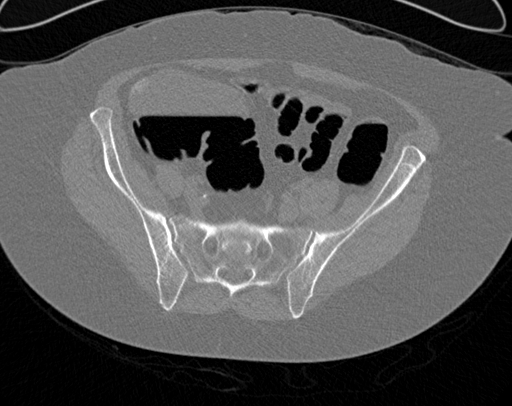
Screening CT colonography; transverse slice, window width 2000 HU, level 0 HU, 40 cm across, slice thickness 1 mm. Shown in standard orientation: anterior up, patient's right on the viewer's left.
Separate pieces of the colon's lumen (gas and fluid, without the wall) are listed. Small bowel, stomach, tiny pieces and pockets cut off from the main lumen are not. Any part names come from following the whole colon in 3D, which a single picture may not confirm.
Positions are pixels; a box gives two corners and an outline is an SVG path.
Position: prone (face down), as the fluid layers on the front side.
Height: about 6 cm below the iliac crests. 2 separate pieces of colon lumen.
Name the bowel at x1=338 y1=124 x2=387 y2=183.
Sigmoid colon near the descending colon, 2.7 cm wide, filled with gas.
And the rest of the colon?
Cecum near the ascending colon, on the patient's right, outline M171 90L222 91L241 99L248 116L240 117L253 122L254 133L240 144L256 142L263 171L257 186L248 182L239 189L214 188L207 176L213 159L205 160L203 156L209 147V129L201 133L194 156L180 148L179 157H160L144 135L141 138L146 150L143 148L134 128V122L138 128L141 125L140 103L146 97Z, 4.6 cm wide, fluid fills about 30%, not tagged, about 40 HU, up to 22 mm deep, fluid at x1=138 y1=90 x2=248 y2=117.